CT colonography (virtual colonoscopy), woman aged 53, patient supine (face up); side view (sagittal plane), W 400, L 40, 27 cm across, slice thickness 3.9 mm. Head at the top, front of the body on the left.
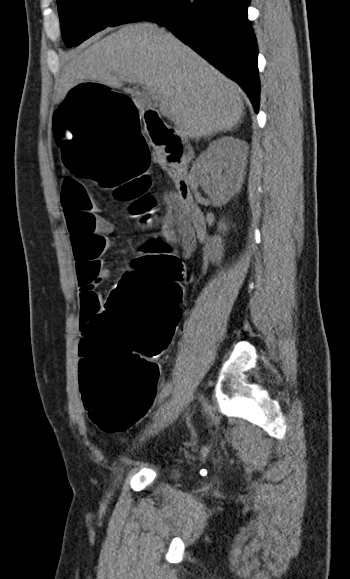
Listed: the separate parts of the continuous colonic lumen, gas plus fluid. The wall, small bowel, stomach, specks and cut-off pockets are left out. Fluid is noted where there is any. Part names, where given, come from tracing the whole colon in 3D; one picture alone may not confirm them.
In pixels: boxes by their left, top, right and bottom edges, outlines as x,y pairs in turn, points as (x, y).
The plane lies 4 cm right of the midline. Colon lumen: 5 pieces.
1. Hepatic flexure running into the ascending colon: (l=54, t=84, r=148, b=186); 5.4 cm wide; gas-filled; some tagged residue lies along the wall.
2. Stretch from the ascending colon to the cecum: outline (161,256,172,256,184,266,180,278,160,277,183,290,179,300,174,301,179,316,168,342,159,352,147,355,135,348,129,350,139,360,156,365,154,394,133,422,124,428,107,430,90,417,94,408,86,408,80,389,79,363,86,358,79,353,81,339,87,337,83,330,96,316,108,311,105,305,126,274,149,273,133,265,136,259); 5.5 cm wide; under 5% fluid, up to 4 mm deep, fluid at (l=180, t=265, r=184, b=276).
3. Ascending colon: outline (143,176,145,176,148,181,147,187,143,192,127,199,120,198,116,194,116,190,122,187,123,185); 1.2 cm wide.
4. Ascending colon: (l=133, t=199, r=150, b=212); 0.9 cm wide.
5. Ascending colon: (l=145, t=244, r=165, b=251); 0.6 cm wide.